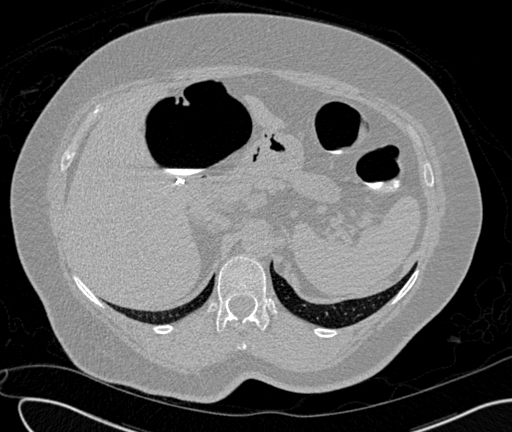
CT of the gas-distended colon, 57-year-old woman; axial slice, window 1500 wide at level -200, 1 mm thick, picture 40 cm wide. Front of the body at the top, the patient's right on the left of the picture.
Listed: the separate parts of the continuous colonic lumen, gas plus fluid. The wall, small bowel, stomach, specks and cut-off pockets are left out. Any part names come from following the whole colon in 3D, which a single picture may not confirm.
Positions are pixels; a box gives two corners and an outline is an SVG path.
The fluid lies against the posterior wall of the bowel, so the patient is supine (face up).
Height: about 15 cm above the iliac crests. 3 separate pieces of colon lumen.
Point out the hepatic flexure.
On the patient's right, x1=146 y1=81 x2=251 y2=182, 5.3 cm wide, 5% of it is fluid, contrast-tagged, about 880 HU, fluid at x1=162 y1=166 x2=204 y2=182.
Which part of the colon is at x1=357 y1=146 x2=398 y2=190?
Descending colon near the splenic flexure, 2.8 cm wide, 20% of it is fluid, tagged (430 HU), up to 10 mm deep, fluid at x1=365 y1=178 x2=398 y2=190.
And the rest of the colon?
Transverse colon near the splenic flexure, on the patient's left, x1=315 y1=102 x2=359 y2=149, 3.4 cm wide, gas-filled; some tagged residue lies along the wall.
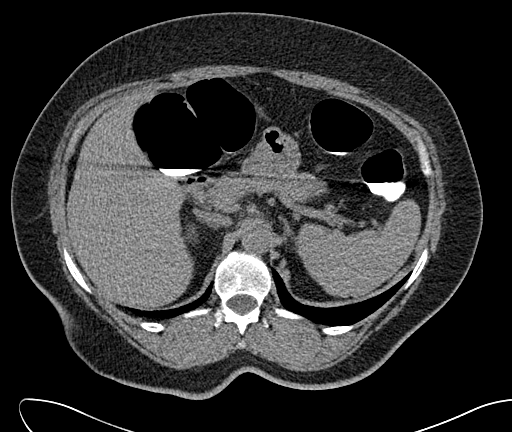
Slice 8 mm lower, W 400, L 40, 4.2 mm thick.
Colon lumen: 3 pieces.
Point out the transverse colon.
On the patient's left, x1=312 y1=100 x2=371 y2=150, 3.7 cm wide, gas, with bright residue at its wall.
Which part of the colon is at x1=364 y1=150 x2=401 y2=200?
Descending colon near the splenic flexure, 2.7 cm wide, 35% of it is fluid, contrast-tagged, about 1170 HU, up to 17 mm deep, fluid at x1=367 y1=179 x2=401 y2=200.
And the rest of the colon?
Hepatic flexure, on the patient's right, x1=135 y1=79 x2=253 y2=174, 4.6 cm wide, under 5% fluid, tagged bright, near 1140 HU, up to 7 mm deep, fluid at x1=159 y1=166 x2=200 y2=174.
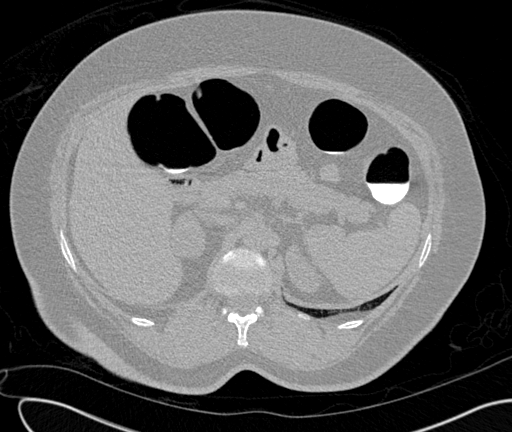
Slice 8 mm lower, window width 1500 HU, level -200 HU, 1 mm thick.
4 separate pieces of colon lumen.
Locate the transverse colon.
On the patient's left, x1=309 y1=99 x2=367 y2=150, 3.9 cm wide, gas-filled; some tagged residue lies along the wall.
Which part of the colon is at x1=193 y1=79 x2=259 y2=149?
Hepatic flexure, 4.2 cm wide, gas only.
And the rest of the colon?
Hepatic flexure, on the patient's right, x1=128 y1=94 x2=215 y2=173, 4.8 cm wide, a little fluid, contrast-tagged, about 520 HU, up to 6 mm deep, fluid at x1=165 y1=166 x2=190 y2=173.
Descending colon near the splenic flexure, on the patient's left, x1=367 y1=148 x2=408 y2=204, 3.1 cm wide, about 40% fluid, contrast-tagged, about 1450 HU, up to 19 mm deep, fluid at x1=368 y1=181 x2=407 y2=204.